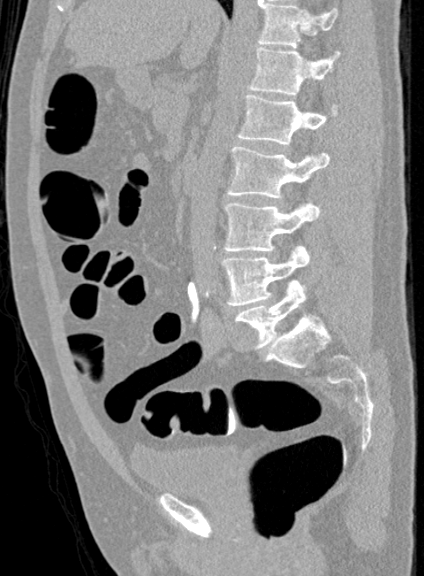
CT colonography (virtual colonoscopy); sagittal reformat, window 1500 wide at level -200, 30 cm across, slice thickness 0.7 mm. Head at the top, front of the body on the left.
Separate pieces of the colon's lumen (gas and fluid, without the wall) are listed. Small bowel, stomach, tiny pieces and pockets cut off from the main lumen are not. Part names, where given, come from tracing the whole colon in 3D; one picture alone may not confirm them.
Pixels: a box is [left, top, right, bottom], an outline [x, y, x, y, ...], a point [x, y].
The fluid lies against the back wall of the bowel, so the patient is supine (face up).
The plane lies 2 cm left of the midline. Colon lumen: 5 pieces.
Transverse colon at [40, 171, 102, 238]: 3.5 cm wide, no fluid. Transverse colon running into the hepatic flexure at [45, 74, 95, 153]: 3.0 cm wide, gas-filled, no fluid. Sigmoid colon at [142, 389, 235, 437]: 2.0 cm wide, 5% of it is fluid, contrast-tagged, about 820 HU, up to 8 mm deep, fluid at [225, 408, 235, 434]. Sigmoid colon near the rectum at [233, 381, 320, 430]: 3.4 cm wide, no fluid. Rectum at outline [321, 436, 334, 438, 344, 447, 345, 465, 321, 496, 293, 513, 289, 529, 281, 535, 262, 535, 255, 522, 250, 480, 256, 463, 281, 448]: 4.3 cm wide, a little fluid, contrast-tagged, about 310 HU, up to 4 mm deep, fluid at [341, 447, 346, 466].